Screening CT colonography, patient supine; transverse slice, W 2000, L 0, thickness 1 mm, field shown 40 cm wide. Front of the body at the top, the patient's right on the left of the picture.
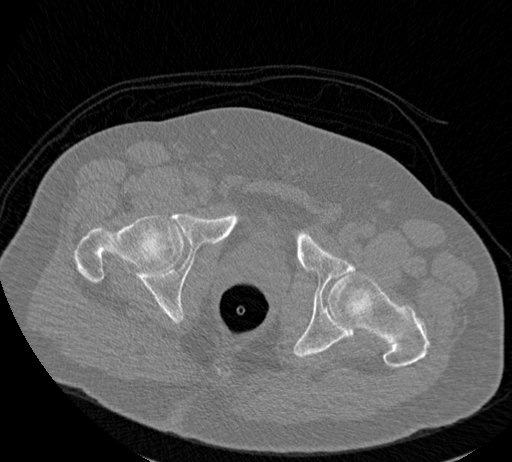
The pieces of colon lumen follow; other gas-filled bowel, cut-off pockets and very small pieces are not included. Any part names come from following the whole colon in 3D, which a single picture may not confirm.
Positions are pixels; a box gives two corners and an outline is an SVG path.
Level: about 15 cm below the top of the iliac crests. Colon lumen: one piece.
Rectum, near the midline, at x1=220 y1=286 x2=267 y2=331: 3.4 cm wide, gas only.